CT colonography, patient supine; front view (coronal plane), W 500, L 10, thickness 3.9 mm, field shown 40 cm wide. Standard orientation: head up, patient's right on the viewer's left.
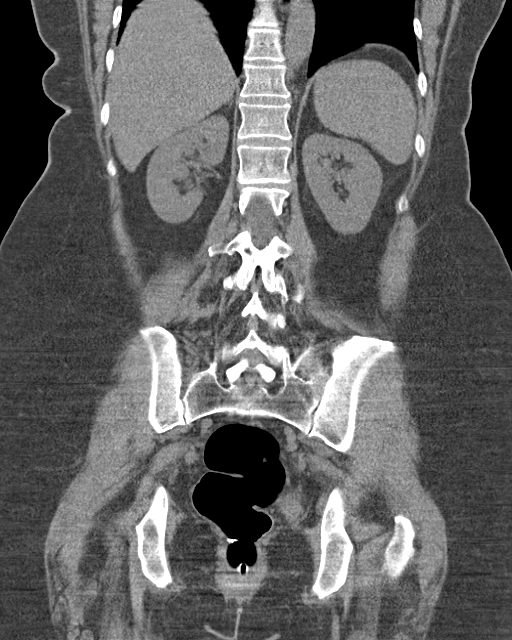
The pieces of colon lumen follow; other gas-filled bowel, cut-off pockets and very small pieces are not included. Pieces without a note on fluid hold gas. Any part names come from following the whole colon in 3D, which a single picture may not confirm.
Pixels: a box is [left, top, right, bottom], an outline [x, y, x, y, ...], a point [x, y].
The open lumen of the colon shows in 2 places.
1. Rectum near the sigmoid colon, near the midline: [194, 426, 283, 541]; 3.6 cm wide.
2. Rectum, near the midline: [229, 542, 254, 564]; 1.4 cm wide; gas, with bright residue at its wall.